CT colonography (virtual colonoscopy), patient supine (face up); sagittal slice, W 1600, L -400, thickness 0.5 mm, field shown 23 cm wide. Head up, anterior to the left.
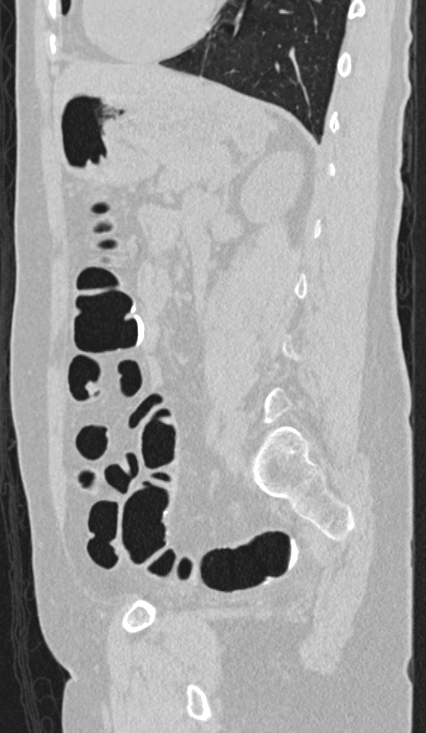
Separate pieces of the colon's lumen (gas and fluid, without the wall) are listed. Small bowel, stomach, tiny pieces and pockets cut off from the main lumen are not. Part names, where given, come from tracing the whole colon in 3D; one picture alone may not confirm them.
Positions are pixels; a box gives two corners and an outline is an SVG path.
The plane lies 3 cm left of the midline. The open lumen of the colon shows in 7 places.
Transverse colon at x1=75 y1=291 x2=143 y2=352: 3.0 cm wide, 10% of it is fluid, tagged (1100 HU), fluid at x1=128 y1=303 x2=143 y2=344. Transverse colon at x1=77 y1=268 x2=117 y2=289: 1.1 cm wide, no fluid. Sigmoid colon at x1=123 y1=481 x2=167 y2=562: 2.2 cm wide, gas-filled, no fluid. Sigmoid-descending junction at x1=142 y1=410 x2=174 y2=467: 1.7 cm wide, gas-filled, no fluid. Sigmoid colon at x1=149 y1=550 x2=174 y2=575: 0.9 cm wide, gas-filled, no fluid. Sigmoid colon at x1=178 y1=559 x2=190 y2=578: 0.7 cm wide, gas only. Sigmoid colon at x1=201 y1=531 x2=297 y2=590: 2.3 cm wide, 5% of it is fluid, tagged (760 HU), up to 6 mm deep, fluid at x1=287 y1=537 x2=297 y2=568.